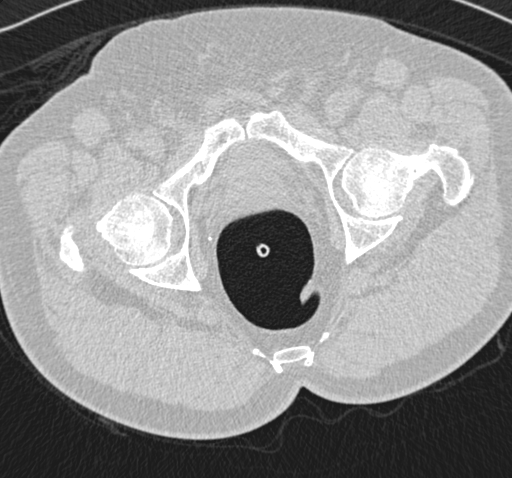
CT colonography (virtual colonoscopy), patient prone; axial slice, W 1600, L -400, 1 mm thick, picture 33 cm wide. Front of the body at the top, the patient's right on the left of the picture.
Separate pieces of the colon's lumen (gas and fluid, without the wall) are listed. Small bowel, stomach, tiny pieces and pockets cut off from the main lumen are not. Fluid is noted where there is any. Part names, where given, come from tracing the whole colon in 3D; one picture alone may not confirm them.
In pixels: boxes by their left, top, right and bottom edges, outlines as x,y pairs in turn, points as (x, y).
The slice lies about 14 cm below the top of the iliac crests. Colon lumen: one piece.
Rectum, near the midline, at (l=217, t=211, r=318, b=329): 5.8 cm wide.